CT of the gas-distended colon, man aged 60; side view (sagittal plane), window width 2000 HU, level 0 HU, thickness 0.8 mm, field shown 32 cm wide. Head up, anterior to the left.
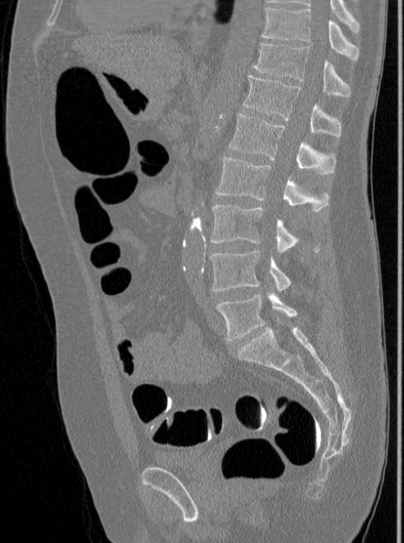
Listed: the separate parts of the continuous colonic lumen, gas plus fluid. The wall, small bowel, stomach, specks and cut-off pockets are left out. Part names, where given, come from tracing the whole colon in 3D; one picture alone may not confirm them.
In pixels: boxes by their left, top, right and bottom edges, outlines as x,y pairs in turn, points as (x, y).
The fluid lies against the posterior wall of the bowel, so the patient is supine (face up).
The plane lies in the midline. The open lumen of the colon shows in 7 places.
Transverse colon at (l=56, t=68, r=129, b=174): 5.0 cm wide, no fluid. Sigmoid colon at (l=132, t=384, r=171, b=422): 2.4 cm wide, fluid fills about 5%, contrast-tagged, about 1340 HU, up to 7 mm deep, fluid at (l=163, t=398, r=171, b=411). Sigmoid colon at (l=153, t=410, r=211, b=446): 2.6 cm wide, under 5% fluid, tagged bright, near 860 HU, up to 5 mm deep, fluid at (l=206, t=430, r=211, b=439). Sigmoid colon at (l=210, t=409, r=221, b=432): 0.7 cm wide, gas-filled, no fluid. Rectum at (l=222, t=440, r=283, b=477): 2.9 cm wide, no fluid. Sigmoid colon at (l=236, t=396, r=268, b=429): 1.9 cm wide, fluid fills about 30%, tagged bright, near 570 HU, up to 9 mm deep, fluid at (l=257, t=399, r=268, b=428). Rectum at (l=275, t=402, r=320, b=464): 2.8 cm wide, fluid fills about 10%, tagged (890 HU), up to 6 mm deep, fluid at (l=313, t=418, r=320, b=453).